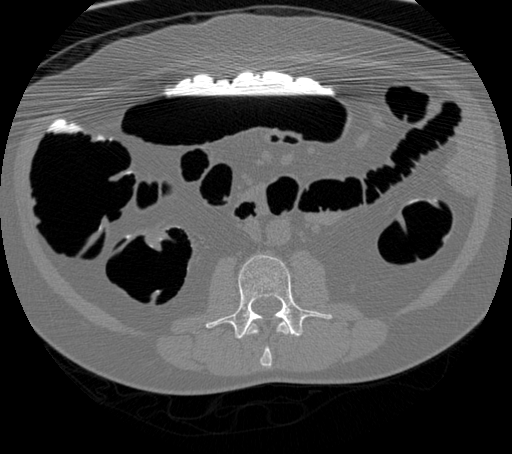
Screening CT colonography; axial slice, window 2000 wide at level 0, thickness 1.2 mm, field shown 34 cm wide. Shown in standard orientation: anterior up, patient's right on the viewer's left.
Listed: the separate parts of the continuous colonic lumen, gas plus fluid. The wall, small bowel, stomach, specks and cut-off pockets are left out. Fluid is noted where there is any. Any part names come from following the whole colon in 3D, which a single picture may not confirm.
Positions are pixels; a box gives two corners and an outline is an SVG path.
The fluid lies against the anterior wall of the bowel, so the patient is prone (face down).
Height: about 6 cm above the top of the iliac crests. The open lumen of the colon shows in 6 places.
1. Colonic loop, on the patient's right: x1=30 y1=119 x2=134 y2=255; 5.1 cm wide; fluid fills about 5%, tagged bright, near 780 HU, up to 11 mm deep, fluid at x1=47 y1=119 x2=85 y2=135 and x1=93 y1=136 x2=106 y2=142.
2. Colonic loop, on the patient's right: x1=83 y1=233 x2=104 y2=258; 0.6 cm wide.
3. Colonic loop, on the patient's right: outline M175 228L185 234L191 250L183 282L173 296L157 303L163 289L156 288L144 302L109 278L106 272L108 261L137 237L141 236L148 247L161 252L163 241L176 242L168 232Z; 3.2 cm wide.
4. Colonic loop, across the midline: x1=122 y1=71 x2=345 y2=144; 4.3 cm wide; 30% of it is fluid, tagged bright, near 1130 HU, up to 20 mm deep, fluid at x1=163 y1=71 x2=334 y2=101.
5. Colonic loop, on the patient's right: x1=137 y1=182 x2=157 y2=207; 1.3 cm wide.
6. Colonic loop, on the patient's left: x1=378 y1=202 x2=451 y2=263; 2.6 cm wide.